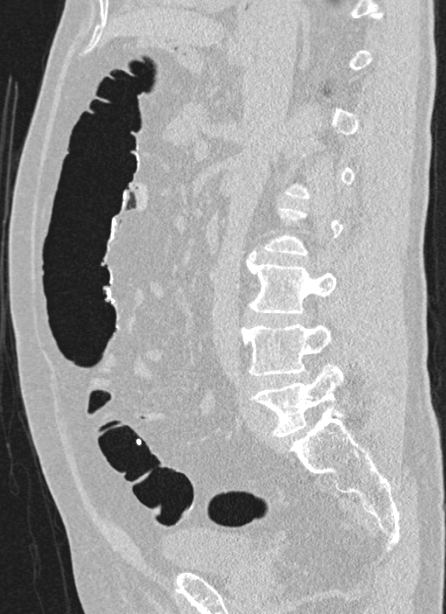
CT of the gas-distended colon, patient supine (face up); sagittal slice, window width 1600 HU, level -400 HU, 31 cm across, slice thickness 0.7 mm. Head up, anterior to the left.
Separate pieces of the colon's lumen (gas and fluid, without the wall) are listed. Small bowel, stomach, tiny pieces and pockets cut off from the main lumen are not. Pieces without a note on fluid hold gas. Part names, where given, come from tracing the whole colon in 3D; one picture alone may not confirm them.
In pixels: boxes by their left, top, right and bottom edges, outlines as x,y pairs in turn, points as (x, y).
The plane lies 2 cm left of the midline. 3 separate pieces of colon lumen.
| Part | Place | Width | Content |
| --- | --- | --- | --- |
| transverse colon | outline (144,58,154,70,149,90,136,95,139,129,129,132,134,137,135,146,129,152,134,155,135,169,123,189,123,206,110,218,109,235,99,263,111,271,109,291,115,301,114,325,118,327,106,342,100,359,91,366,80,366,62,352,50,326,43,281,45,239,73,128,84,112,95,112,90,108,93,100,111,102,97,95,104,78,114,81,111,72,116,70,134,77,130,64,144,63) | 4.5 cm | a little fluid, tagged bright, near 500 HU, fluid at (l=102, t=278, r=115, b=305) |
| sigmoid colon | outline (124,426,138,437,135,439,137,446,142,444,142,440,144,442,149,453,159,462,159,468,183,474,189,481,191,502,174,523,165,524,158,520,162,509,160,503,149,507,134,493,135,484,145,480,153,469,128,480,127,473,112,466,102,451,99,438,113,428) | 2.5 cm | gas |
| rectosigmoid region | (l=209, t=491, r=265, b=525) | 2.3 cm | gas |